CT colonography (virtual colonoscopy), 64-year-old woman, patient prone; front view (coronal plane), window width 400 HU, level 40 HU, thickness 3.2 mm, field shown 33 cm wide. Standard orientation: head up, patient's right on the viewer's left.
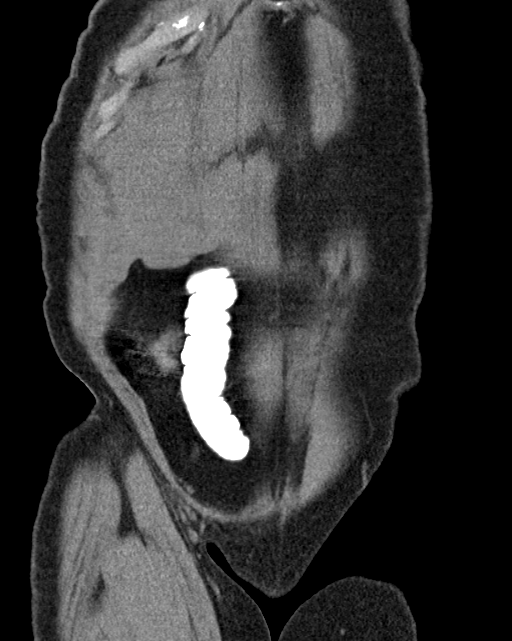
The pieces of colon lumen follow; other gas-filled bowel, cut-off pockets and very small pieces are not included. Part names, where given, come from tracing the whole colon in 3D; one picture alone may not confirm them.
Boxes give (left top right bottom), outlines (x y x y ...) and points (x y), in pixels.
Colon lumen: one piece.
| Part | Side | Place | Width | Content |
| --- | --- | --- | --- | --- |
| transverse colon near the right colic (hepatic) flexure | on the patient's right | outline (214 270 224 271 224 278 231 281 234 290 231 303 223 310 229 335 222 367 224 380 218 396 247 440 247 450 238 459 225 458 212 448 194 423 183 394 184 351 192 338 186 314 193 293 189 285 198 275) | 2.6 cm | filled with fluid, contrast-tagged, about 1150 HU |